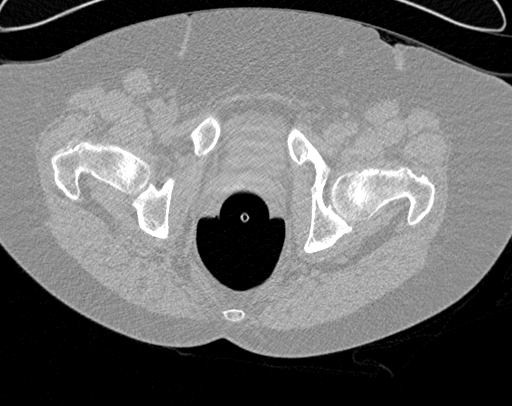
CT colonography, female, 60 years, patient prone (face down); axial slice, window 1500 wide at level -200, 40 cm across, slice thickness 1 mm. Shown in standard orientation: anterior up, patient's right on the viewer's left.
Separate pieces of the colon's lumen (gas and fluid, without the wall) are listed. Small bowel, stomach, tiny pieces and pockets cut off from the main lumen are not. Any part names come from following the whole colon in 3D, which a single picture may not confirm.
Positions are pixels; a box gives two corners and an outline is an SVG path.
Level: about 16 cm below the top of the iliac crests. Colon lumen: one piece.
1. Rectum, near the midline: x1=196 y1=193 x2=284 y2=290; 5.8 cm wide; gas-filled, no fluid.